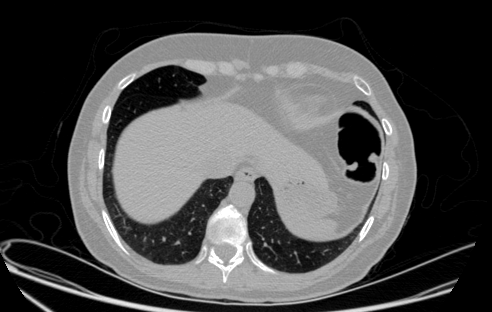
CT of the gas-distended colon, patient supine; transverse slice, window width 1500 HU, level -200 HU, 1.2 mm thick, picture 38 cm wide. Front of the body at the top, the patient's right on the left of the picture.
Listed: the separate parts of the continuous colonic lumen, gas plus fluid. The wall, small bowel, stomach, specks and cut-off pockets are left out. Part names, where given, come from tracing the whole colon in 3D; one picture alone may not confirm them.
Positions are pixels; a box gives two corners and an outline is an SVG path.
Height: about 20 cm above the top of the iliac crests. The open lumen of the colon shows in one place.
Left colic (splenic) flexure, on the patient's left, at x1=338 y1=113 x2=380 y2=181: 2.9 cm wide, filled with gas.
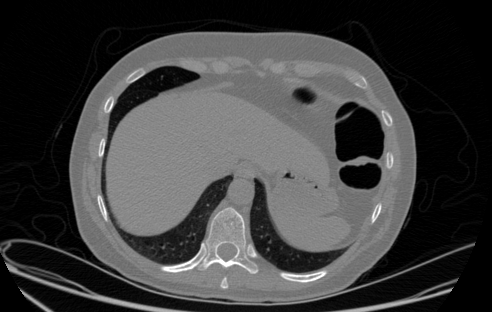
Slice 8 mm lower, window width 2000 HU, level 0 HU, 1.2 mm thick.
3 separate pieces of colon lumen.
Transverse colon, on the patient's left, at x1=297 y1=90 x2=312 y2=101: 0.7 cm wide, gas-filled, no fluid. Left colic (splenic) flexure, on the patient's left, at x1=335 y1=102 x2=383 y2=160: 3.2 cm wide, gas-filled, no fluid. Left colic (splenic) flexure, on the patient's left, at x1=340 y1=163 x2=380 y2=188: 1.8 cm wide, gas only.
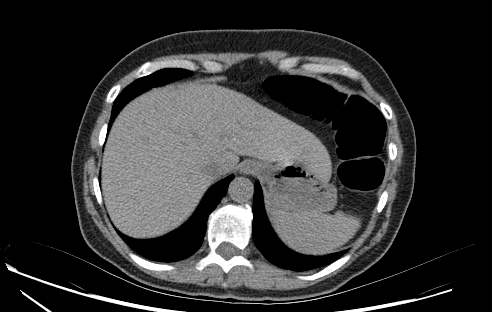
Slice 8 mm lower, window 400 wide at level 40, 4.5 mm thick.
The open lumen of the colon shows in 5 places.
Transverse colon, on the patient's left, at outline M282 77H291L293 79L296 77L306 78L324 87L310 111L306 109L303 112L301 108L288 102L284 94L278 98L269 89L267 84L269 80Z: 2.4 cm wide, filled with gas. Transverse colon, on the patient's left, at outline M328 87L335 96L325 114L321 117L322 116L315 112V110Z: 0.9 cm wide, gas-filled, no fluid. Transverse colon, on the patient's left, at x1=329 y1=95 x2=344 y2=118: 0.5 cm wide, filled with gas. Left colic (splenic) flexure, on the patient's left, at x1=333 y1=97 x2=385 y2=158: 3.5 cm wide, gas-filled; some tagged residue lies along the wall. Left colic (splenic) flexure, on the patient's left, at x1=338 y1=160 x2=383 y2=188: 2.1 cm wide, gas only.